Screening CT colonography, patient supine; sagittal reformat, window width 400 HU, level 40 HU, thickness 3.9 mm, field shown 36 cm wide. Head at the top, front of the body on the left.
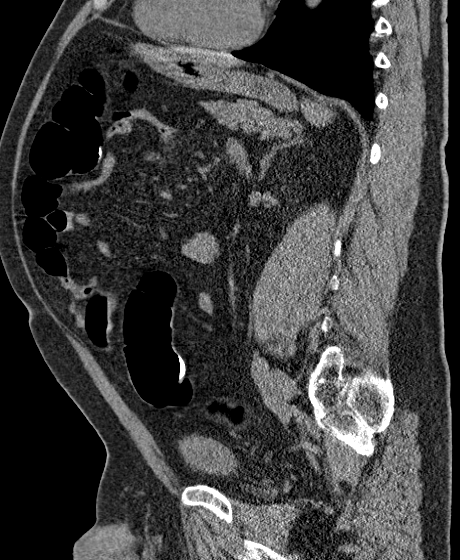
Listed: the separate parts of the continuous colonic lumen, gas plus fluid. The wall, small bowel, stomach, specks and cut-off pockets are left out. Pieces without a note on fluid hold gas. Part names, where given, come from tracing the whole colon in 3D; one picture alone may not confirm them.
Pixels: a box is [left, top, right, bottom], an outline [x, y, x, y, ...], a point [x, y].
The plane lies 4 cm left of the midline. The open lumen of the colon shows in 3 places.
1. Transverse colon near the splenic flexure: outline [76, 87, 99, 101, 98, 111, 92, 115, 100, 138, 95, 162, 84, 171, 76, 171, 72, 164, 61, 175, 41, 175, 31, 162, 33, 145, 40, 133, 55, 131, 54, 125, 69, 133, 75, 132, 54, 115, 56, 106, 66, 101, 65, 93]; 3.3 cm wide.
2. Splenic flexure: [83, 74, 100, 95]; 1.1 cm wide.
3. Sigmoid colon: outline [152, 274, 164, 274, 172, 282, 167, 334, 168, 345, 178, 361, 175, 383, 178, 387, 184, 383, 188, 386, 189, 396, 183, 403, 156, 403, 144, 398, 128, 363, 125, 348, 131, 343, 126, 342, 124, 329, 126, 307, 134, 291, 150, 295, 140, 287]; 3.7 cm wide; gas, with bright residue at its wall.